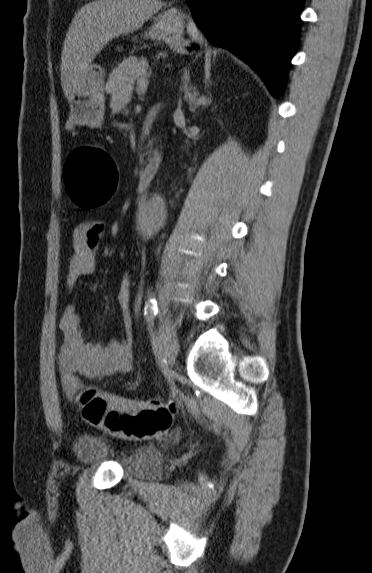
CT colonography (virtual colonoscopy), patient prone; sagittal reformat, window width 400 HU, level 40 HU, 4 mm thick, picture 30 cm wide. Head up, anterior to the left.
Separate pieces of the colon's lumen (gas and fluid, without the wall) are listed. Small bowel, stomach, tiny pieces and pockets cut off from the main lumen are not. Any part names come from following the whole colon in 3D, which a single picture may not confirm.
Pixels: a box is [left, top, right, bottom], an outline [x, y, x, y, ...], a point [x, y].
The plane lies 3 cm left of the midline. The open lumen of the colon shows in 4 places.
Transverse colon at [65, 148, 116, 207]: 4.1 cm wide, gas-filled, no fluid. Sigmoid colon at outline [97, 399, 102, 401, 104, 404, 97, 421, 95, 422, 84, 414, 84, 409]: 1.2 cm wide, filled with gas. Sigmoid colon at [106, 414, 116, 428]: 0.8 cm wide, gas-filled, no fluid. Sigmoid colon at outline [162, 409, 165, 410, 170, 417, 169, 423, 164, 427, 159, 425, 152, 432, 145, 432, 140, 435, 133, 431, 126, 432, 125, 428, 123, 427, 123, 420, 126, 417, 135, 418, 143, 411, 159, 413]: 1.7 cm wide, no fluid.